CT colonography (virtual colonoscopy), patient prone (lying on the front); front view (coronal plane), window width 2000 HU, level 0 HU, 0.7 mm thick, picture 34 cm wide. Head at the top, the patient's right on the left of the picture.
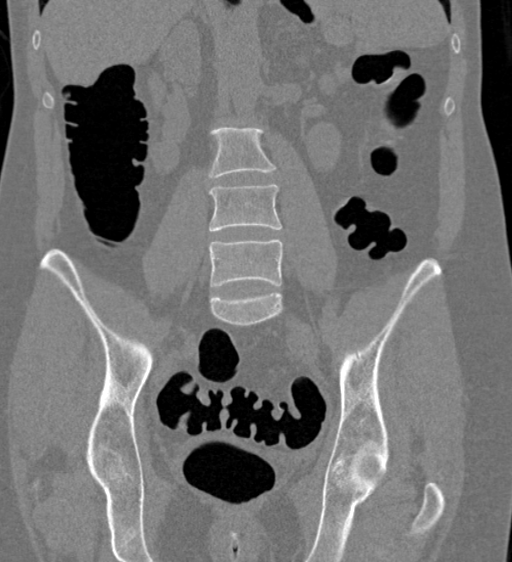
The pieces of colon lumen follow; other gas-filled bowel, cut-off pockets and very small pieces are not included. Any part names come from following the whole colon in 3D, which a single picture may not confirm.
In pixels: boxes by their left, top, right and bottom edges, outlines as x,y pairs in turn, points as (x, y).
The open lumen of the colon shows in 9 places.
Hepatic flexure running into the ascending colon, on the patient's right, at (l=63, t=64, r=147, b=241): 4.1 cm wide, gas only. Sigmoid colon, on the patient's right, at outline (177,373,186,373,190,376,190,379,179,387,179,391,190,395,197,387,195,397,204,406,211,404,210,390,215,395,219,390,221,392,221,408,218,412,219,428,207,430,207,422,204,420,200,423,200,432,189,433,188,421,192,413,189,409,177,418,174,427,164,424,157,399,166,384): 1.9 cm wide, no fluid. Rectum, near the midline, at (l=184, t=443, r=274, b=501): 3.4 cm wide, gas only. Sigmoid colon, near the midline, at (l=199, t=330, r=238, b=381): 2.4 cm wide, filled with gas. Sigmoid colon, near the midline, at outline (303,378,314,384,325,408,318,431,308,443,292,448,281,430,275,443,266,444,264,439,256,441,257,425,253,421,249,423,249,436,240,436,234,432,237,417,227,427,230,417,227,406,233,402,232,389,237,387,244,389,244,398,250,392,255,394,254,410,260,409,263,401,267,400,272,406,269,411,272,419,279,421,285,411,280,405,284,403,288,413,299,420,302,415,295,403,292,386): 1.8 cm wide, filled with gas. Descending colon, on the patient's left, at outline (353,197,360,198,364,202,363,207,367,212,385,214,389,220,387,230,391,232,398,229,404,235,403,247,396,251,388,250,378,258,371,257,369,253,377,245,374,240,362,248,353,247,349,242,349,236,356,230,356,224,350,223,344,228,335,219,339,210): 1.8 cm wide, filled with gas. Descending colon near the left colic (splenic) flexure, on the patient's left, at outline (393,51,400,51,407,55,409,65,407,67,394,65,391,69,390,76,379,83,377,83,374,78,369,79,367,82,358,82,353,77,353,66,359,57,366,55,381,56): 1.6 cm wide, no fluid. Transverse colon, on the patient's left, at (l=371, t=148, r=395, b=174): 1.6 cm wide, no fluid. Descending colon near the left colic (splenic) flexure, on the patient's left, at outline (411,74,419,75,423,82,423,90,414,100,418,106,412,117,407,122,399,124,397,122,398,120,390,112,389,101,398,86): 1.8 cm wide, filled with gas.